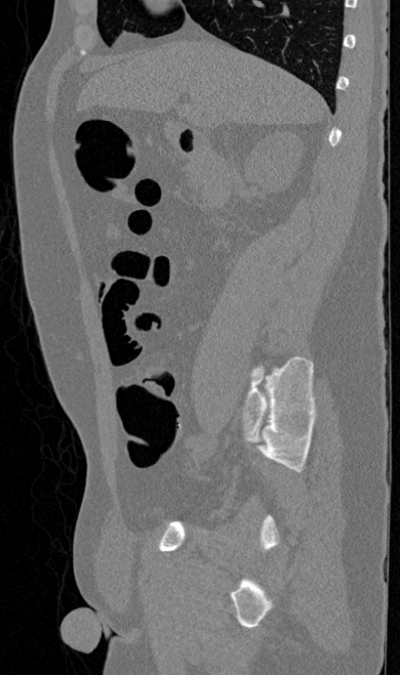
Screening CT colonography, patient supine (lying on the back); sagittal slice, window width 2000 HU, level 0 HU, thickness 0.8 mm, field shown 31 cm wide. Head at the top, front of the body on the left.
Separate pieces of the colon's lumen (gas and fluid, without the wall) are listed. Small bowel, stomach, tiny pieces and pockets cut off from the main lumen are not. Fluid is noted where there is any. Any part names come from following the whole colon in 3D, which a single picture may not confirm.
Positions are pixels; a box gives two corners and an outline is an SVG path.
The plane lies 5 cm right of the midline. The open lumen of the colon shows in 2 places.
| Part | Place | Width |
| --- | --- | --- |
| colon | x1=76 y1=120 x2=134 y2=191 | 3.6 cm |
| colon | outline M132 385L142 387L158 399L167 400L178 415L171 443L155 462L146 466H138L132 461L128 442L133 441L146 447L149 444L126 430L117 407L118 389Z | 3.4 cm |